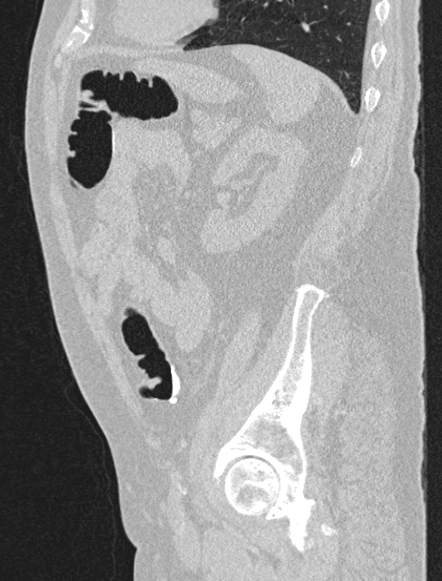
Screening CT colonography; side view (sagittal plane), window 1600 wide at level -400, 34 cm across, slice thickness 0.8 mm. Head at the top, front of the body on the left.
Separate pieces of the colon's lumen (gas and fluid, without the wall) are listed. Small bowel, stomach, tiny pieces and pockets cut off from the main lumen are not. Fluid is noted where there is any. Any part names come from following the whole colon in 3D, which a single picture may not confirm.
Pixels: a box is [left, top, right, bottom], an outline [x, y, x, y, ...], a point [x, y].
Position: supine, as the fluid layers on the posterior side.
The plane lies 8 cm left of the midline. 3 separate pieces of colon lumen.
1. Transverse colon: [68, 110, 114, 187]; 3.0 cm wide; almost all gas.
2. Splenic flexure running into the transverse colon: outline [97, 70, 102, 72, 103, 77, 108, 72, 112, 76, 118, 74, 120, 81, 126, 72, 132, 72, 136, 82, 145, 79, 150, 88, 153, 86, 153, 78, 158, 77, 172, 92, 176, 108, 167, 116, 158, 118, 151, 116, 141, 119, 121, 115, 117, 110, 112, 110, 105, 99, 92, 98, 94, 92, 91, 89, 82, 88, 84, 77]; 2.7 cm wide.
3. Sigmoid-descending junction: outline [133, 312, 144, 318, 157, 348, 163, 353, 167, 364, 174, 369, 178, 390, 172, 399, 145, 396, 141, 392, 144, 389, 151, 391, 160, 384, 162, 378, 158, 375, 150, 377, 146, 369, 139, 366, 139, 361, 146, 354, 135, 354, 126, 343, 122, 329, 123, 323, 131, 315, 129, 313]; 2.0 cm wide; about 10% fluid, tagged bright, near 880 HU, up to 7 mm deep, fluid at [170, 366, 178, 396].